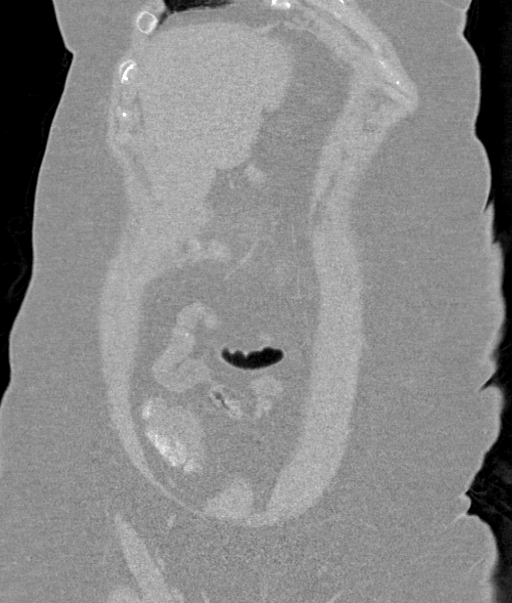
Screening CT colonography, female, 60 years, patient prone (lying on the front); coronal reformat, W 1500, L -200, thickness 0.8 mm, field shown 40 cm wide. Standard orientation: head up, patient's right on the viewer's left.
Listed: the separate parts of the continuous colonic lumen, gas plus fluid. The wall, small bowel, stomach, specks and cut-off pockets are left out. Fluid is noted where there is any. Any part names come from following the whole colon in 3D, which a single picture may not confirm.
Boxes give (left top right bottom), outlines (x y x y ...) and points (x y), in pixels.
3 separate pieces of colon lumen.
| Part | Side | Place | Width | Content |
| --- | --- | --- | --- | --- |
| transverse colon | on the patient's right | (151 258 165 281) | 0.7 cm | filled with fluid, untagged (30 HU) |
| transverse colon | on the patient's right | outline (215 236 219 236 221 238 218 241 216 262 206 260 197 261 197 259 193 256 188 261 187 246 189 248 189 252 193 255 197 252 197 248 199 246 201 239 210 240 213 239) | 1.6 cm | filled with fluid, untagged (40 HU) |
| transverse colon | near the midline | (230 245 236 266) | 0.4 cm | part gas, part fluid |